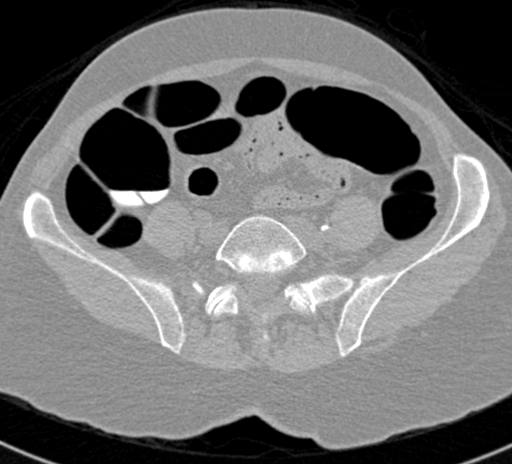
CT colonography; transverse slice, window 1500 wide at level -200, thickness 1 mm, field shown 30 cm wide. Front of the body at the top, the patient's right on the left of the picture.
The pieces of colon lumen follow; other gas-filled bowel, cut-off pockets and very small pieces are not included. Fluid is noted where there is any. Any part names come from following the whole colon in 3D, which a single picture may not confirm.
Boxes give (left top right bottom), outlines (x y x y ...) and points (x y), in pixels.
Patient supine: fluid settles along the posterior wall.
Height: about 3 cm below the iliac crests. The open lumen of the colon shows in 3 places.
Cecum, on the patient's right, at (80 109 168 205): 4.3 cm wide, fluid fills about 10%, contrast-tagged, about 860 HU, up to 11 mm deep, fluid at (111 187 167 205). Transverse colon, on the patient's left, at (286 86 419 173): 3.9 cm wide. Junction of the sigmoid and descending colon, on the patient's left, at (382 171 435 238): 2.5 cm wide.